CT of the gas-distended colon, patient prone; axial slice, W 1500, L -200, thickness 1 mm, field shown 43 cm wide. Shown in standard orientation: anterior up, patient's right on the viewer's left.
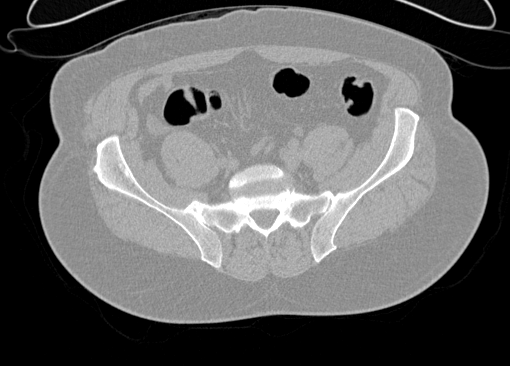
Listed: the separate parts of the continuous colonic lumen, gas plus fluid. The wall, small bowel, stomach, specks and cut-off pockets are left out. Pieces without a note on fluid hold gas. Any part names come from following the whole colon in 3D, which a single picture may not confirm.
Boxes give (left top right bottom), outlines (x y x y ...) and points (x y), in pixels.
Level: about 5 cm below the top of the iliac crests. 5 separate pieces of colon lumen.
1. Sigmoid colon, on the patient's right: (164 90 195 124); 2.2 cm wide.
2. Sigmoid colon, on the patient's right: (193 88 205 112); 0.8 cm wide.
3. Sigmoid colon, on the patient's right: (210 96 220 108); 0.8 cm wide.
4. Sigmoid colon, on the patient's left: (273 69 308 96); 1.9 cm wide.
5. Junction of the sigmoid and descending colon, on the patient's left: outline (352 77 354 79 350 83 353 86 362 88 365 83 369 83 372 92 371 102 368 109 356 115 348 111 348 109 354 104 354 101 349 97 346 100 342 92 345 80); 1.6 cm wide.
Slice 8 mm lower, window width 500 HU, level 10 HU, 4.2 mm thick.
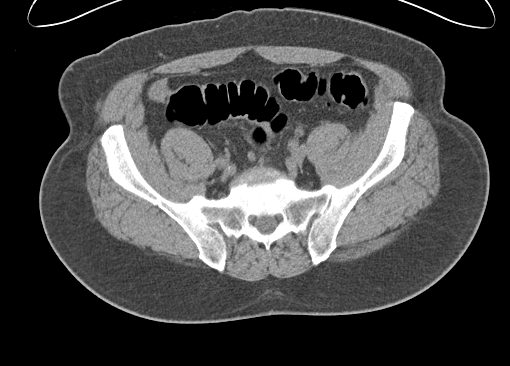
Colon lumen: 5 pieces.
1. Sigmoid colon, on the patient's right: (171 85 228 124); 2.2 cm wide.
2. Sigmoid colon, near the midline: outline (243 83 253 84 253 97 256 96 258 88 264 92 266 97 261 107 263 110 268 105 268 102 272 100 277 110 268 119 264 118 260 120 259 116 251 117 248 112 233 114 229 85 234 85 236 97 239 100 242 94 241 86); 1.5 cm wide.
3. Upper rectum or lowest sigmoid colon, near the midline: (273 117 283 127); 0.6 cm wide.
4. Sigmoid colon, on the patient's left: (281 70 316 98); 1.5 cm wide.
5. Sigmoid colon near the descending colon, on the patient's left: outline (339 74 339 79 341 81 344 81 347 77 352 76 357 77 359 80 359 83 363 89 363 94 354 106 345 102 348 97 344 92 340 92 339 97 337 99 334 96 332 91 332 79 334 76 337 76); 1.5 cm wide.
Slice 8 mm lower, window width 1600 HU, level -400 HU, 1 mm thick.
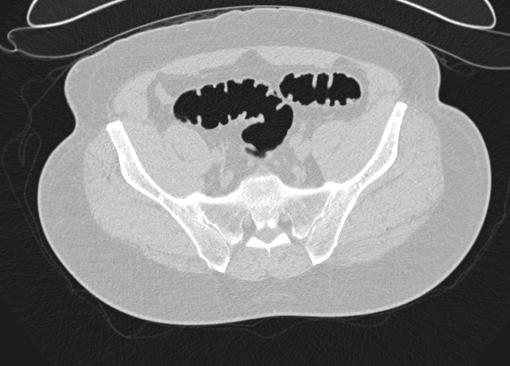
2 separate pieces of colon lumen.
1. Sigmoid colon near the rectum, across the midline: outline (248 79 253 80 254 88 258 85 267 87 266 97 271 95 281 100 275 106 276 111 287 105 292 112 290 125 281 141 263 154 255 154 257 148 242 137 245 129 265 121 261 112 246 118 246 110 234 118 228 113 226 123 219 121 210 128 202 125 200 114 196 115 195 123 186 116 182 120 175 115 174 106 186 92 195 91 200 96 205 86 215 88 222 83 226 93 228 81 241 84); 2.8 cm wide.
2. Sigmoid colon, on the patient's left: (280 73 359 105); 1.9 cm wide.